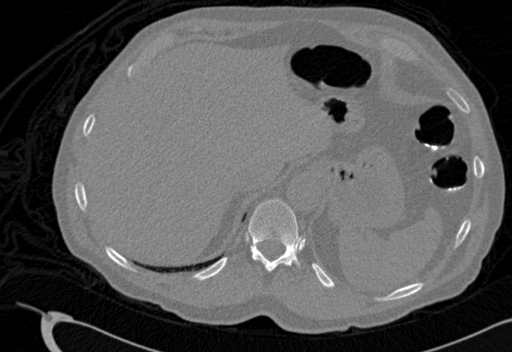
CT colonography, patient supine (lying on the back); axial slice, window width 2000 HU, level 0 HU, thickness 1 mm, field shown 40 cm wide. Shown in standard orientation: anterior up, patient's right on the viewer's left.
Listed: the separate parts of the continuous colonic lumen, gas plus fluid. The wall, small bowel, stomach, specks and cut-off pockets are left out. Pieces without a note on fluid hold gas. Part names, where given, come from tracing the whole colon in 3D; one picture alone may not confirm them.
Boxes give (left top right bottom), outlines (x y x y ...) and points (x y), in pixels.
The slice lies about 14 cm above the iliac crests. 3 separate pieces of colon lumen.
Transverse colon, on the patient's left, at (291 46 370 86): 3.0 cm wide. Left colic (splenic) flexure, on the patient's left, at (415 106 452 144): 2.3 cm wide, gas, with bright residue at its wall. Descending colon near the left colic (splenic) flexure, on the patient's left, at (432 157 466 191): 2.1 cm wide, 10% of it is fluid, tagged bright, near 380 HU, up to 5 mm deep, fluid at (445 185 461 191).
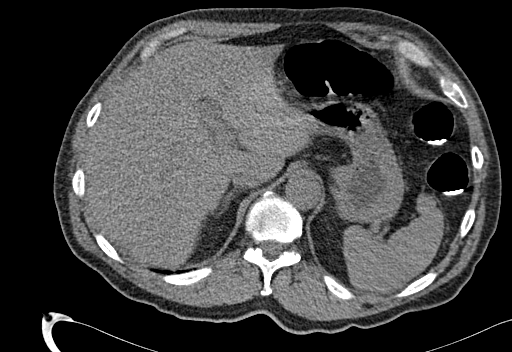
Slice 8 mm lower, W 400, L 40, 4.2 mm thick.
The open lumen of the colon shows in 3 places.
Transverse colon, on the patient's left, at (285 42 387 94): 3.3 cm wide. Transverse colon near the left colic (splenic) flexure, on the patient's left, at (416 103 451 144): 2.4 cm wide, about 10% fluid, contrast-tagged, about 860 HU, up to 6 mm deep, fluid at (427 137 445 144). Descending colon near the left colic (splenic) flexure, on the patient's left, at (428 154 466 194): 2.7 cm wide, about 10% fluid, tagged bright, near 510 HU, up to 5 mm deep, fluid at (444 188 462 194).
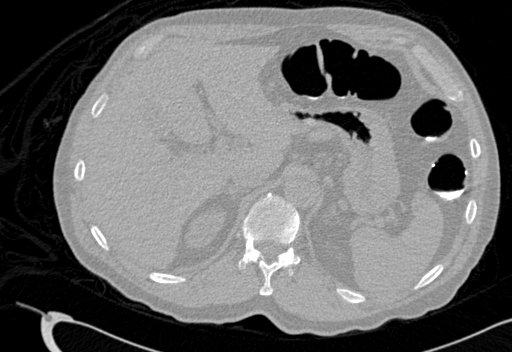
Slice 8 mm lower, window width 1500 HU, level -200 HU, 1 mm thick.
The open lumen of the colon shows in 4 places.
Transverse colon, on the patient's left, at (282 45 326 95): 2.6 cm wide. Transverse colon, on the patient's left, at (320 40 400 99): 3.3 cm wide. Transverse colon near the left colic (splenic) flexure, on the patient's left, at (411 99 451 140): 2.6 cm wide, fluid fills about 10%, tagged (380 HU), up to 5 mm deep, fluid at (425 134 443 140). Descending colon near the left colic (splenic) flexure, on the patient's left, at (428 155 464 198): 2.5 cm wide, 15% of it is fluid, contrast-tagged, about 1120 HU, up to 9 mm deep, fluid at (436 188 462 198).